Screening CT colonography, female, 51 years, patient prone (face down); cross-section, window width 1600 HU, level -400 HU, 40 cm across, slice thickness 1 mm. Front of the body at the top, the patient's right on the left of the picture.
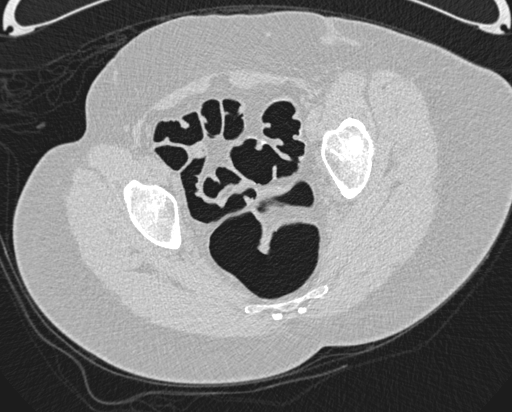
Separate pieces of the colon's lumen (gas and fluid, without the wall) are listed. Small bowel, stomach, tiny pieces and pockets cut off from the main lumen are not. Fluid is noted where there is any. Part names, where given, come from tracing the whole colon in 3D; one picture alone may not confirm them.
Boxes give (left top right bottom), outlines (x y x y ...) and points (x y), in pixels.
The slice lies about 10 cm below the top of the iliac crests. Colon lumen: 3 pieces.
| Part | Side | Place | Width | Content |
| --- | --- | --- | --- | --- |
| sigmoid colon near the rectum | across the midline | (209 213 318 298) | 3.7 cm | gas |
| sigmoid colon | near the midline | outline (283 101 290 103 294 109 291 118 299 122 299 127 298 133 293 133 291 138 303 144 303 153 297 156 296 169 290 174 277 176 277 165 273 164 271 178 262 184 236 168 231 151 252 139 255 140 255 150 260 151 264 145 268 145 281 159 292 161 289 154 277 146 282 146 284 142 279 137 270 137 264 133 264 129 271 127 269 121 263 121 265 111 274 103) | 2.3 cm | gas-filled; some tagged residue lies along the wall |
| sigmoid colon | near the midline | outline (300 182 306 183 311 191 312 202 309 205 291 204 284 201 280 201 275 198 289 192 295 185) | 1.6 cm | gas |
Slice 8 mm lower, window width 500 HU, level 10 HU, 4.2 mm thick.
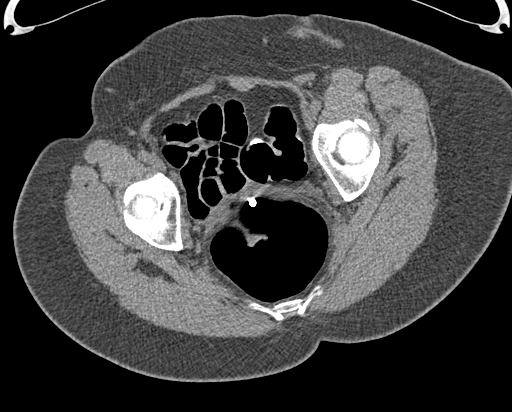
2 separate pieces of colon lumen.
| Part | Side | Place | Width | Content |
| --- | --- | --- | --- | --- |
| rectum near the sigmoid colon | across the midline | (212 199 326 300) | 4.5 cm | gas-filled; some tagged residue lies along the wall |
| sigmoid colon | near the midline | outline (275 108 285 109 294 122 293 137 301 144 301 160 306 168 305 172 295 179 275 179 268 172 265 180 260 181 250 177 244 170 241 155 249 152 254 145 265 144 274 156 283 156 283 150 274 145 277 137 266 132 266 126) | 2.2 cm | gas-filled; some tagged residue lies along the wall |
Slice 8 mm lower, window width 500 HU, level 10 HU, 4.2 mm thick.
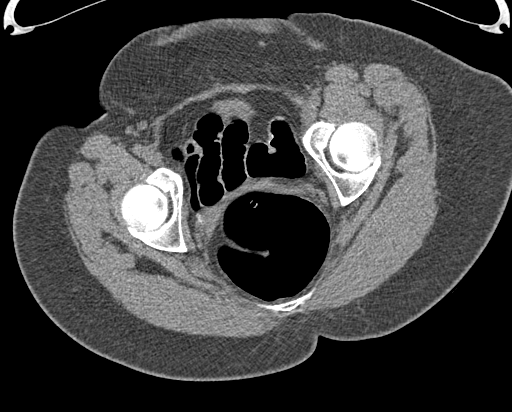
The open lumen of the colon shows in 2 places.
| Part | Side | Place | Width |
| --- | --- | --- | --- |
| rectum near the sigmoid colon | across the midline | (220 194 328 299) | 4.9 cm |
| sigmoid colon | near the midline | outline (274 122 284 124 288 128 292 141 303 158 304 170 302 173 293 176 251 175 249 173 248 155 253 146 264 145 268 155 278 152 278 148 271 144 275 137 272 125) | 2.2 cm |